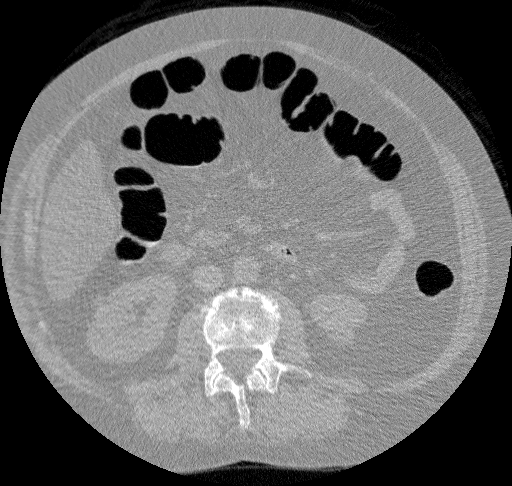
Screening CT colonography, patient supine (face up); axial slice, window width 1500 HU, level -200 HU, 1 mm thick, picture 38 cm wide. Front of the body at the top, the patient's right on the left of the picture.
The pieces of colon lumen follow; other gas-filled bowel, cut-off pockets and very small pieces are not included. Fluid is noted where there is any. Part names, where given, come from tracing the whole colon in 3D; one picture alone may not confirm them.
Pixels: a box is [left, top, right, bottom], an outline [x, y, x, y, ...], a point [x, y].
The slice lies about 6 cm above the top of the iliac crests. 7 separate pieces of colon lumen.
Colonic loop, on the patient's right, at [115, 168, 152, 184]: 1.2 cm wide. Colonic loop, on the patient's right, at outline [124, 238, 130, 239, 130, 241, 133, 242, 135, 245, 137, 244, 138, 246, 143, 247, 145, 250, 141, 256, 137, 258, 136, 262, 128, 265, 122, 263, 120, 261, 120, 256, 117, 254, 117, 245]: 1.5 cm wide, almost all gas. Colonic loop, on the patient's right, at [120, 188, 165, 240]: 2.6 cm wide. Colonic loop, on the patient's right, at [123, 128, 140, 148]: 1.2 cm wide. Colonic loop, on the patient's right, at [145, 114, 223, 164]: 3.4 cm wide. Colonic loop, on the patient's left, at outline [340, 111, 356, 119, 352, 135, 356, 135, 360, 125, 365, 124, 385, 138, 372, 153, 372, 161, 380, 157, 383, 149, 389, 144, 393, 147, 388, 155, 391, 157, 397, 154, 400, 163, 392, 178, 387, 180, 380, 178, 376, 171, 371, 169, 372, 166, 363, 164, 356, 154, 343, 156, 338, 154, 334, 148, 335, 144, 326, 137, 325, 131, 327, 125, 329, 127, 333, 125, 335, 114]: 1.9 cm wide. Colonic loop, on the patient's left, at [416, 262, 452, 294]: 2.1 cm wide.